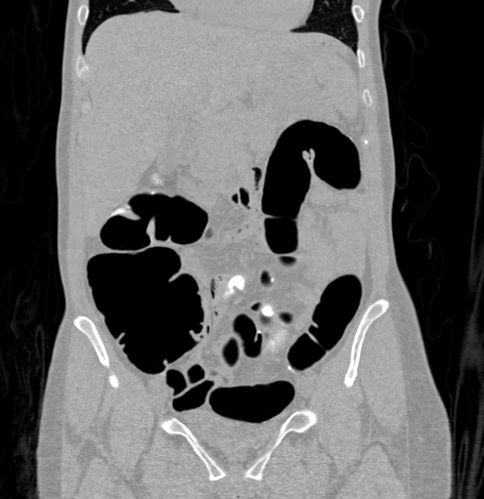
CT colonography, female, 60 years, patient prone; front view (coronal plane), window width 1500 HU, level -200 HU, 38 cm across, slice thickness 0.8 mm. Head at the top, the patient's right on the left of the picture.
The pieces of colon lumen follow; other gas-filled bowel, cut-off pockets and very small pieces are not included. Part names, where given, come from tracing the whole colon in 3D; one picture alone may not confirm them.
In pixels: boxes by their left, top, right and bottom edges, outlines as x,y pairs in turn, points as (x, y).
The open lumen of the colon shows in 8 places.
| Part | Side | Place | Width | Content |
| --- | --- | --- | --- | --- |
| cecum | on the patient's right | (l=87, t=247, r=202, b=373) | 5.7 cm | gas only |
| transverse colon | on the patient's right | (l=101, t=195, r=206, b=249) | 3.0 cm | gas, with bright residue at its wall |
| sigmoid colon | near the midline | (l=210, t=381, r=293, b=422) | 2.8 cm | gas only |
| sigmoid colon | near the midline | (l=224, t=340, r=237, b=364) | 1.0 cm | gas only |
| sigmoid colon | near the midline | (l=228, t=276, r=243, b=286) | 0.7 cm | fluid-filled, almost no gas, tagged (1780 HU) |
| transverse colon | near the midline | outline (242,315,249,319,254,325,255,332,253,342,254,343,258,339,259,334,261,336,259,351,258,354,255,356,249,356,246,354,244,345,245,342,240,333,235,330,235,320) | 1.3 cm | no fluid |
| transverse colon | on the patient's left | outline (306,120,334,127,353,143,359,179,353,188,334,187,316,173,315,151,311,147,302,150,309,182,292,218,295,248,275,252,267,241,265,220,279,217,262,209,267,167,282,133) | 3.4 cm | filled with gas |
| junction of the sigmoid and descending colon | on the patient's left | outline (344,276,355,277,360,285,360,297,354,314,340,337,324,350,319,359,302,369,296,368,288,358,291,347,303,334,322,345,309,330,311,326,319,327,313,315,328,285) | 2.9 cm | gas-filled, no fluid |